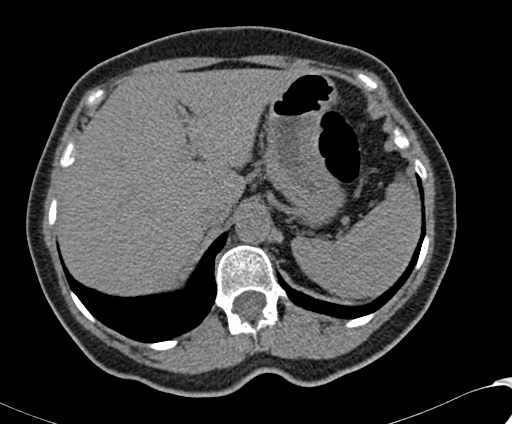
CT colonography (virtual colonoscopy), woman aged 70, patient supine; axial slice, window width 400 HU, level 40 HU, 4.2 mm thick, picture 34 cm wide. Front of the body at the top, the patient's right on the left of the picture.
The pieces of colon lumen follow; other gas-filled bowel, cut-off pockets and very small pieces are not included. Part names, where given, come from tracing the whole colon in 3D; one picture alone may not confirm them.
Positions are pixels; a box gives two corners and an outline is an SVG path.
Level: about 12 cm above the top of the iliac crests. One piece of colon lumen.
Left colic (splenic) flexure, on the patient's left, at x1=321 y1=114 x2=356 y2=178: 2.1 cm wide, gas only.
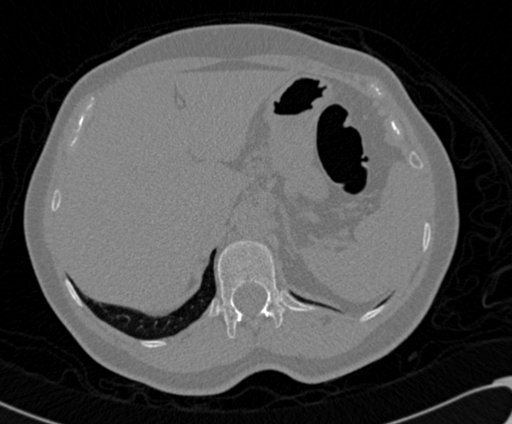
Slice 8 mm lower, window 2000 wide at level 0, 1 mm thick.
Colon lumen: one piece.
Left colic (splenic) flexure, on the patient's left, at outline M333 105L345 110L346 115L341 125L344 128L351 127L358 133L362 151L360 158L367 159L359 163L365 170L364 185L354 193L345 190L344 182L332 179L318 151V122L322 113Z: 2.8 cm wide, no fluid.
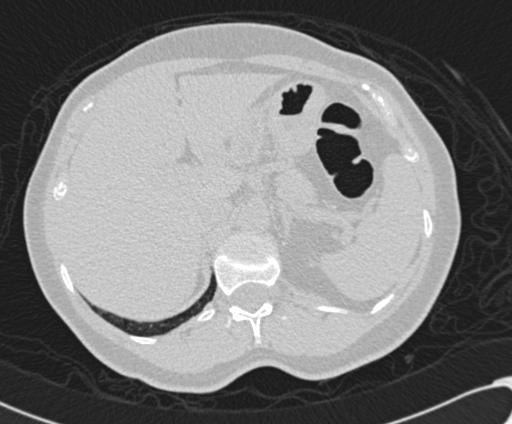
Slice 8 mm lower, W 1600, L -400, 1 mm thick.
Colon lumen: 2 pieces.
Left colic (splenic) flexure, on the patient's left, at outline M319 129L350 136L356 141L360 152L350 161L351 163L356 165L364 160L372 169L371 182L359 195L347 196L338 189L334 182L337 173H329L317 151V141L322 137L318 133Z: 2.2 cm wide, no fluid. Left colic (splenic) flexure running into the transverse colon, on the patient's left, at x1=322 y1=103 x2=359 y2=127: 1.3 cm wide, gas-filled, no fluid.